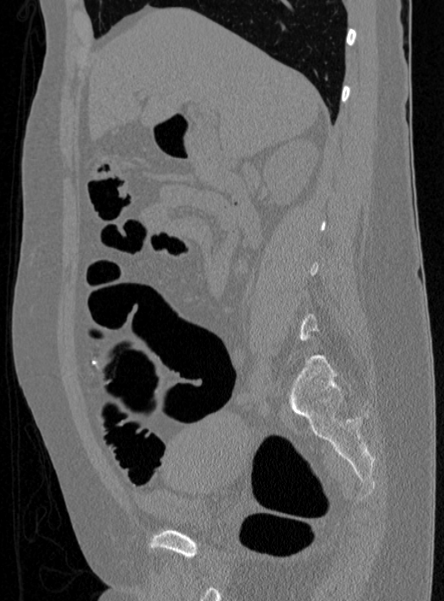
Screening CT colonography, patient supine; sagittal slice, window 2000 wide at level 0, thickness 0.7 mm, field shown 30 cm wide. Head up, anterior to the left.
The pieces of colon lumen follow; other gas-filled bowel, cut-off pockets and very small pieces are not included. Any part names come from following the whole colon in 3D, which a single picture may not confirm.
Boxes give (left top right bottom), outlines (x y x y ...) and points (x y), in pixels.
The plane lies 4 cm right of the midline. Colon lumen: 6 pieces.
1. Sigmoid colon: outline (118 284 150 287 178 318 219 338 235 373 230 396 222 406 191 422 168 415 168 391 178 383 200 387 202 378 181 376 135 333 137 303 131 306 120 327 109 328 95 321 89 297 93 291); 3.3 cm wide; gas-filled, no fluid.
2. Right colic (hepatic) flexure: outline (109 178 116 178 118 181 122 182 116 187 117 197 124 200 128 195 129 203 123 205 115 217 105 219 101 217 99 212 95 209 90 197 89 183 93 181 106 181); 1.8 cm wide; gas-filled, no fluid.
3. Sigmoid colon: outline (108 405 114 406 118 413 125 416 115 423 115 426 134 423 138 426 134 430 136 435 147 430 143 435 145 438 153 434 164 446 158 460 160 464 154 467 152 474 144 483 137 484 131 480 130 469 127 466 123 468 120 460 116 458 114 450 117 447 105 439 109 431 105 425 103 412); 2.4 cm wide; no fluid.
4. Cecum: (106 344 157 411); 2.8 cm wide; gas only.
5. Rectum near the sigmoid colon: (240 513 313 555); 2.6 cm wide; gas only.
6. Rectosigmoid region: (252 436 327 517); 3.9 cm wide; gas-filled, no fluid.